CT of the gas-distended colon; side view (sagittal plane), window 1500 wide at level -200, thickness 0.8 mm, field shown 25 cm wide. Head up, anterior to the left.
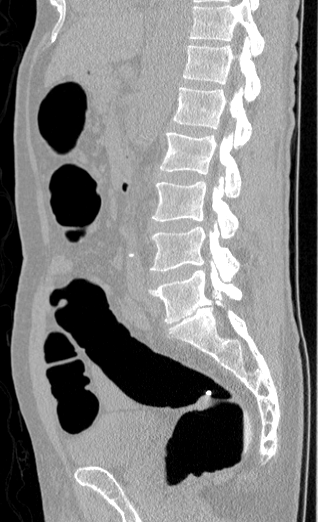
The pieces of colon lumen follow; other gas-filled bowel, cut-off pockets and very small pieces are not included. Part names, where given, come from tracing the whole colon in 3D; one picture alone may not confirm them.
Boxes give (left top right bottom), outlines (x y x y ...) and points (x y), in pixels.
Position: supine, as the fluid layers on the posterior side.
The plane lies 1 cm left of the midline. 7 separate pieces of colon lumen.
1. Transverse colon near the right colic (hepatic) flexure: (38 82 86 153); 3.6 cm wide; gas only.
2. Sigmoid colon: (44 333 76 362); 2.0 cm wide; gas only.
3. Sigmoid colon: (47 360 98 433); 3.1 cm wide; no fluid.
4. Transverse colon: (50 165 100 226); 3.6 cm wide; gas only.
5. Sigmoid colon near the rectum: outline (74 279 84 279 103 291 108 309 130 337 154 353 212 380 229 397 213 397 213 389 204 389 194 402 172 407 142 403 126 394 56 319 56 311 68 301 60 298 53 305 50 296); 4.0 cm wide; gas-filled; some tagged residue lies along the wall.
6. Transverse colon: (66 230 83 241); 0.8 cm wide; gas only.
7. Rectum: (165 402 250 484); 4.8 cm wide; about 5% fluid, tagged (290 HU), up to 8 mm deep, fluid at (241 410 250 452).